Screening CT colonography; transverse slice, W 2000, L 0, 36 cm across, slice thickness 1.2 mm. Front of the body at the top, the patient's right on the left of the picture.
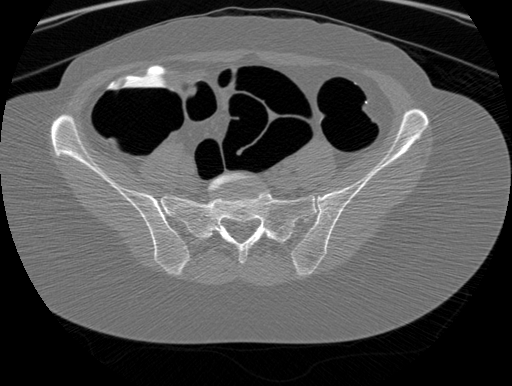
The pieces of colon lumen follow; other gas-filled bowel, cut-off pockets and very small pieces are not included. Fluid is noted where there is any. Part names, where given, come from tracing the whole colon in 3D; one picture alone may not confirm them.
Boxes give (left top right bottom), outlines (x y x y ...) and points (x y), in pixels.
The fluid lies against the anterior wall of the bowel, so the patient is prone (lying on the front).
Height: about 4 cm below the top of the iliac crests. Colon lumen: 3 pieces.
1. Cecum, on the patient's right: (92 66 183 154); 5.0 cm wide; 15% of it is fluid, contrast-tagged, about 860 HU, up to 18 mm deep, fluid at (106 66 169 91).
2. Colonic loop, on the patient's right: (186 82 216 120); 1.7 cm wide.
3. Junction of the sigmoid and descending colon, on the patient's left: (318 78 377 151); 3.1 cm wide.